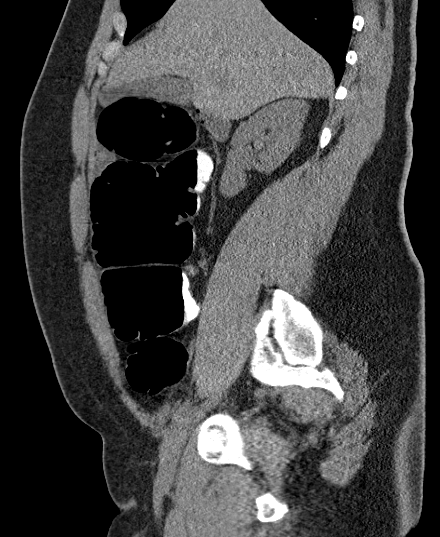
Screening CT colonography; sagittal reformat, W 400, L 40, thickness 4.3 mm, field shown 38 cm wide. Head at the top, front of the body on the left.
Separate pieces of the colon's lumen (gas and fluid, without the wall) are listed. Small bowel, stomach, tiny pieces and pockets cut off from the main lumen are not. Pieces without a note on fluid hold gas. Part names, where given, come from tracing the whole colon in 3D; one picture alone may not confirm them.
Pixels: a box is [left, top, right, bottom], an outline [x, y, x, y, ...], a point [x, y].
The fluid lies against the posterior wall of the bowel, so the patient is supine (face up).
The plane lies 6 cm right of the midline. The open lumen of the colon shows in 4 places.
Ascending colon near the cecum at [91, 151, 213, 264]: 6.4 cm wide, fluid fills about 5%, contrast-tagged, about 270 HU, up to 18 mm deep, fluid at [193, 151, 213, 187], [195, 197, 200, 209] and [192, 235, 194, 246]. Right colic (hepatic) flexure at [98, 100, 193, 159]: 4.4 cm wide. Cecum at [103, 267, 198, 339]: 5.6 cm wide, 10% of it is fluid, tagged bright, near 550 HU, up to 15 mm deep, fluid at [181, 273, 198, 321]. Sigmoid colon at [126, 339, 186, 393]: 3.8 cm wide.